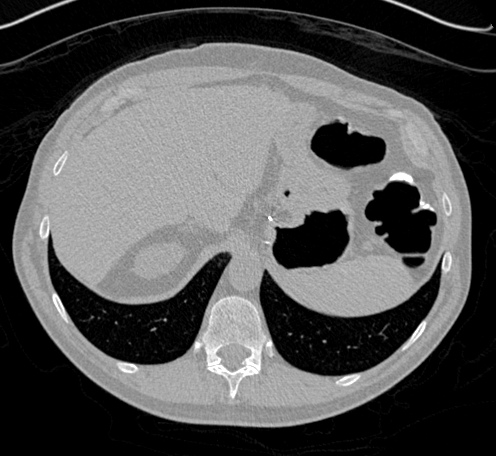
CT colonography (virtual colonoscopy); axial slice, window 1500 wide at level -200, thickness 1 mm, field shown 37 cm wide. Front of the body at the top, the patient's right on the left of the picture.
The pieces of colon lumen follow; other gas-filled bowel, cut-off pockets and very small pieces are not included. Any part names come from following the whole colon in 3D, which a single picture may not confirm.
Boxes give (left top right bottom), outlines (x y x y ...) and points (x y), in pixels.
Patient prone (lying on the front): fluid settles along the anterior wall.
Level: about 14 cm above the iliac crests. 3 separate pieces of colon lumen.
1. Transverse colon, on the patient's left: (311 123 384 167); 2.7 cm wide; no fluid.
2. Left colic (splenic) flexure, on the patient's left: outline (396 173 409 175 418 192 418 205 410 210 412 214 422 210 422 202 433 208 435 223 428 226 429 246 423 252 396 250 385 240 389 236 386 231 382 234 376 232 376 227 383 222 366 216 366 207 375 198 373 193 382 191); 2.9 cm wide; 10% of it is fluid, tagged bright, near 970 HU, up to 10 mm deep, fluid at (390 173 414 186) and (421 202 433 212).
3. Left colic (splenic) flexure, on the patient's left: (403 258 423 266); 0.6 cm wide; gas-filled, no fluid.
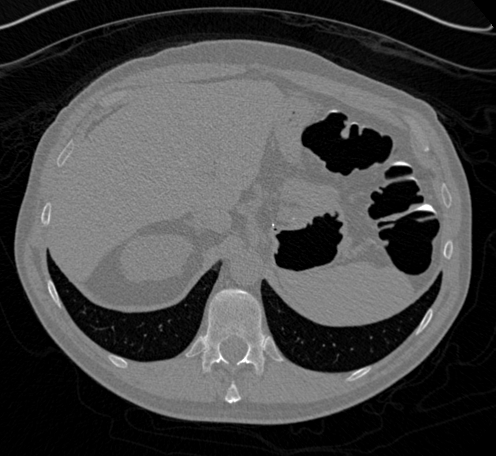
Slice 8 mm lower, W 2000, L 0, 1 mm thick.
The open lumen of the colon shows in 4 places.
1. Transverse colon, on the patient's left: outline (332 113 346 117 342 120 344 126 339 132 344 140 349 138 352 125 357 126 359 136 364 129 370 129 381 137 389 137 391 147 387 157 365 168 354 167 347 174 330 170 325 160 303 144 302 135 307 127 323 121); 2.5 cm wide; gas, with bright residue at its wall.
2. Left colic (splenic) flexure, on the patient's left: outline (410 177 418 188 415 194 421 196 422 201 410 203 402 211 373 218 369 214 369 208 375 203 371 197 372 193 377 192 382 194 383 190 380 188 385 188 393 183 408 181); 2.2 cm wide; gas-filled, no fluid.
3. Descending colon running into the left colic (splenic) flexure, on the patient's left: outline (424 203 431 205 434 212 413 219 419 223 436 219 438 229 430 241 430 261 427 267 419 273 407 273 395 265 388 253 386 247 389 240 382 239 379 235 379 232 391 229 395 223 379 226 378 224 394 222 413 213); 3.2 cm wide; fluid fills about 5%, contrast-tagged, about 1000 HU, up to 8 mm deep, fluid at (415 203 434 212).
4. Left colic (splenic) flexure, on the patient's left: (385 166 411 177); 0.7 cm wide; gas, with bright residue at its wall.
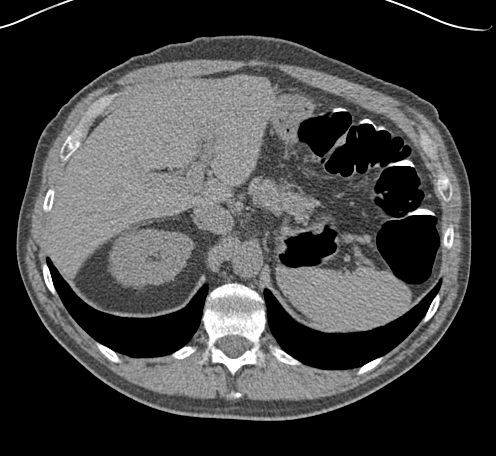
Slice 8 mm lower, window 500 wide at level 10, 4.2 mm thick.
Colon lumen: 5 pieces.
1. Transverse colon, on the patient's left: outline (341 112 347 113 350 116 348 125 328 148 321 154 317 154 313 150 315 127 313 126 301 137 300 129 302 125 306 122 324 117 334 120 336 114); 1.8 cm wide; gas, with bright residue at its wall.
2. Transverse colon, on the patient's left: outline (363 120 369 120 376 133 384 131 389 136 379 158 372 162 368 160 364 171 358 171 357 163 354 161 352 170 348 174 343 175 340 171 328 170 326 164 347 143 351 128 354 128 354 138 359 139 359 127); 2.0 cm wide; under 5% fluid, tagged (890 HU), up to 4 mm deep, fluid at (361 120 372 125).
3. Left colic (splenic) flexure, on the patient's left: (376 167 422 211); 2.2 cm wide; gas, with bright residue at its wall.
4. Descending colon running into the left colic (splenic) flexure, on the patient's left: (377 209 438 282); 3.5 cm wide; fluid fills about 5%, contrast-tagged, about 820 HU, up to 6 mm deep, fluid at (412 209 433 216).
5. Transverse colon near the left colic (splenic) flexure, on the patient's left: (382 139 402 165); 0.7 cm wide; no fluid.